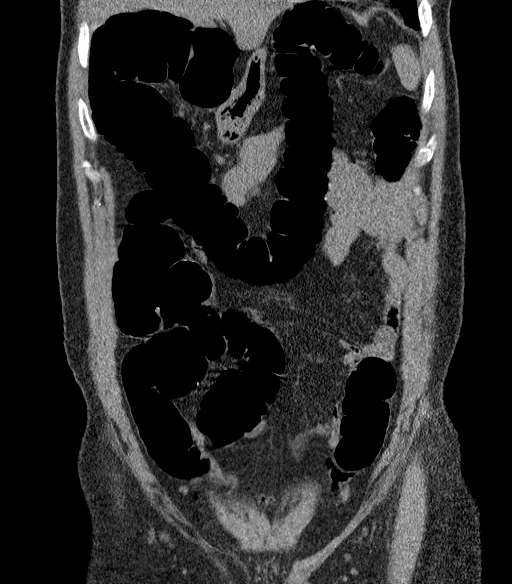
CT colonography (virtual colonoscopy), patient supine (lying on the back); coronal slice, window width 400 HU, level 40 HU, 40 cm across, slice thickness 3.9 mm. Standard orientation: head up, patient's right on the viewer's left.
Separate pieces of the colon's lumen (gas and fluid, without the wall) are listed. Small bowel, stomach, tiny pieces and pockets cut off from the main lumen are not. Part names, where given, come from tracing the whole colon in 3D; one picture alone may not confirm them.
Positions are pixels; a box gives two corners and an outline is an SVG path.
Colon lumen: 10 pieces.
Colon, across the midline, at outline M148 11L189 25L177 80L169 75L167 55L158 81L141 79L137 72L123 77L114 68L109 73L115 84L155 90L171 111L167 120L187 125L193 142L183 153L198 152L208 168L206 182L191 193L216 187L217 198L224 200L216 209L231 205L235 215L226 223L238 219L245 230L233 254L243 244L245 252L257 238L269 263L274 257L269 235L293 237L273 229V208L279 202L303 207L294 201L304 199L284 195L278 177L283 169L305 171L286 164L289 149L315 148L290 143L287 125L319 119L288 116L285 101L321 95L289 94L285 80L312 75L282 74L276 60L288 55L316 62L328 105L325 183L315 239L289 272L266 279L232 272L181 223L166 190L150 183V168L140 170L126 156L132 147L120 151L99 131L90 96L95 33L104 28L111 35L107 22L113 16L135 14L139 20V13Z: 4.9 cm wide, almost all gas. Colon, on the patient's right, at x1=114 y1=226 x2=210 y2=335: 4.4 cm wide, gas only. Colon, on the patient's right, at outline M229 314L242 318L247 328L265 331L280 351L281 367H264L276 386L270 399H260L263 411L254 407L255 424L245 429L237 420L241 434L219 443L201 428L198 416L211 415L201 406L222 375L246 374L241 367L251 362L248 345L238 356L223 333L221 352L203 353L200 378L177 396L167 397L148 383L147 389L185 423L190 439L185 452L198 454L196 470L175 474L150 453L141 435L124 361L151 339L165 346L163 335L189 333L216 317L221 323Z: 3.8 cm wide, gas-filled, no fluid. Colon, on the patient's right, at x1=129 y1=193 x2=168 y2=222: 2.2 cm wide, gas only. Colon, on the patient's right, at x1=181 y1=29 x2=237 y2=106: 3.5 cm wide, filled with gas. Colon, on the patient's left, at outline M310 2L322 7L318 11L320 17L326 10L334 11L347 27L358 34L360 42L349 67L336 65L331 59L337 46L335 44L325 53L308 40L292 42L275 38L276 30L286 21L287 16L298 6Z: 2.6 cm wide, gas-filled, no fluid. Colon, near the midline, at x1=277 y1=44 x2=305 y2=51: 0.5 cm wide, gas-filled, no fluid. Colon, on the patient's left, at x1=336 y1=359 x2=394 y2=468: 3.1 cm wide, gas only. Colon, on the patient's left, at x1=356 y1=47 x2=376 y2=72: 1.2 cm wide, gas only. Colon, on the patient's left, at x1=372 y1=99 x2=418 y2=178: 2.5 cm wide, no fluid.